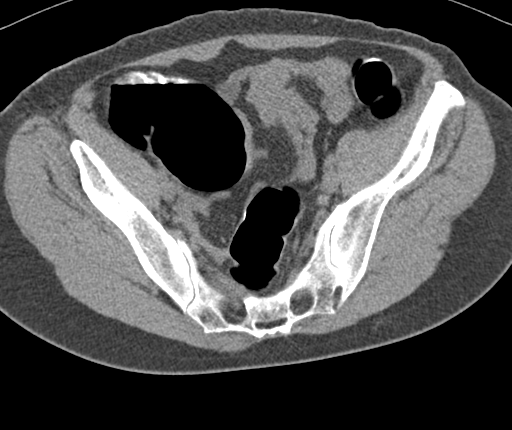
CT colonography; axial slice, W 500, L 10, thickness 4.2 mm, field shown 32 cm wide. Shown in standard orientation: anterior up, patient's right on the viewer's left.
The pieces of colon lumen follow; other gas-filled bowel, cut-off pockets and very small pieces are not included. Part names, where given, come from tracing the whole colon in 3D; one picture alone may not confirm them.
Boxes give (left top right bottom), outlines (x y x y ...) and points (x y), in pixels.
Patient prone (face down): fluid settles along the anterior wall.
Level: about 8 cm below the iliac crests. 4 separate pieces of colon lumen.
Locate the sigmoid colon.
Near the midline, outline (266 190 282 194 290 191 296 199 296 206 289 228 279 234 281 246 271 265 270 275 264 282 254 285 234 275 233 272 240 271 243 266 232 255 231 246 246 220 248 208), 2.9 cm wide, gas-filled, no fluid; on the patient's left, (356 62 389 101), 1.9 cm wide, gas-filled, no fluid; on the patient's left, (374 92 396 115), 0.8 cm wide, gas-filled, no fluid.
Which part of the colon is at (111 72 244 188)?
Cecum, 5.3 cm wide, 5% of it is fluid, near 140 HU, up to 10 mm deep, fluid at (113 72 193 87).